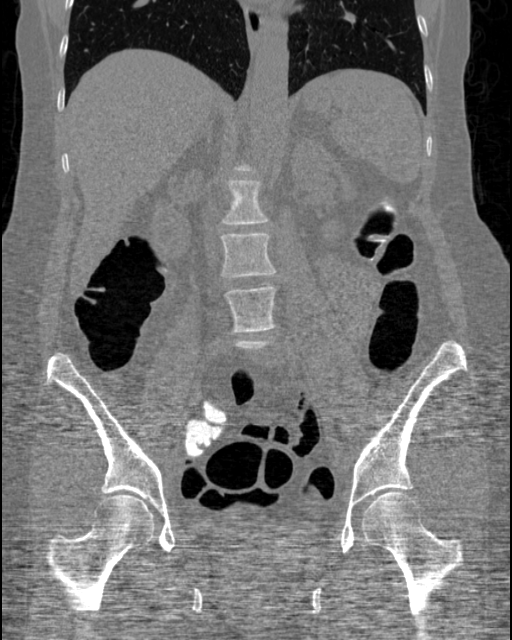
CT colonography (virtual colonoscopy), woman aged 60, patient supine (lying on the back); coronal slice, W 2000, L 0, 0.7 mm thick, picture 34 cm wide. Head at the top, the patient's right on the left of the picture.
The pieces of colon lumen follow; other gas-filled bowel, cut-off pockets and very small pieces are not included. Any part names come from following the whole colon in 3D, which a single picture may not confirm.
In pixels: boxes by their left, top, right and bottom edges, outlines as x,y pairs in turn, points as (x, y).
Colon lumen: 8 pieces.
| Part | Side | Place | Width | Content |
| --- | --- | --- | --- | --- |
| ascending colon near the cecum | on the patient's right | outline (129,237,147,243,156,259,154,269,163,278,163,289,148,302,148,314,133,338,128,360,121,366,103,369,92,359,91,341,80,326,75,304,79,298,91,305,98,303,85,292,107,290,103,285,88,286,92,275,120,240,126,247,130,245) | 3.6 cm | filled with gas |
| sigmoid colon | near the midline | (l=206, t=442, r=261, b=488) | 2.9 cm | gas-filled, no fluid |
| sigmoid colon | near the midline | (l=265, t=450, r=291, b=487) | 1.7 cm | filled with gas |
| sigmoid colon | on the patient's left | (l=309, t=468, r=333, b=498) | 1.3 cm | gas-filled, no fluid |
| descending colon | on the patient's left | (l=356, t=239, r=377, b=257) | 0.9 cm | gas-filled; some tagged residue lies along the wall |
| descending colon near the splenic flexure | on the patient's left | (l=362, t=214, r=391, b=234) | 1.2 cm | no fluid |
| descending colon near the sigmoid colon | on the patient's left | (l=369, t=281, r=417, b=369) | 2.7 cm | gas only |
| descending colon | on the patient's left | outline (398,235,407,236,411,241,411,261,405,266,397,266,394,269,383,273,379,271,377,265,383,258,389,243) | 1.7 cm | filled with gas |